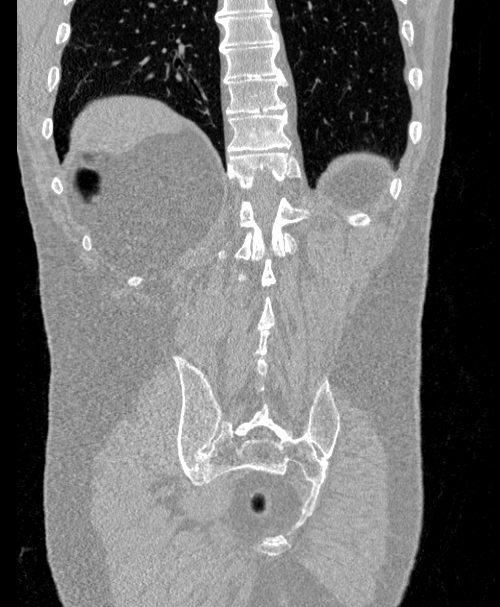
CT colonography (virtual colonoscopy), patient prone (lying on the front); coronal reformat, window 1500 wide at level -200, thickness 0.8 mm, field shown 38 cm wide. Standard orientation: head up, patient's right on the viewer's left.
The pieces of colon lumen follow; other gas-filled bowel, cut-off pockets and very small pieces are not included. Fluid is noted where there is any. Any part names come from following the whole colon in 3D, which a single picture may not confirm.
Pixels: a box is [left, top, right, bottom], an outline [x, y, x, y, ...], a point [x, y].
Colon lumen: one piece.
1. Ascending colon near the hepatic flexure, on the patient's right: [77, 170, 97, 193]; 1.4 cm wide.